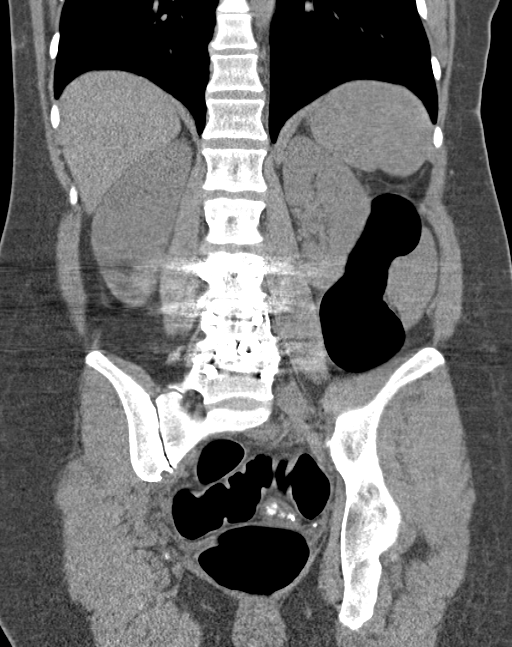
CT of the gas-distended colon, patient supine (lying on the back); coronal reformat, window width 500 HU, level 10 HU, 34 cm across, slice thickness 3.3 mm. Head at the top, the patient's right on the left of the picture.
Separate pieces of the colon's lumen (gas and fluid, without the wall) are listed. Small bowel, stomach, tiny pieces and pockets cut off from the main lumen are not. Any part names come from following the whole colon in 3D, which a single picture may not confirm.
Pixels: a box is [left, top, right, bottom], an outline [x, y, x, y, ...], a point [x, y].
5 separate pieces of colon lumen.
1. Colonic loop, near the midline: outline [258, 458, 269, 462, 269, 477, 265, 484, 260, 485, 250, 517, 230, 521, 225, 514, 220, 525, 194, 537, 183, 535, 174, 517, 175, 498, 186, 494, 200, 501, 207, 491, 218, 484, 231, 490, 230, 478, 237, 473, 244, 476, 247, 465]; 2.4 cm wide; filled with gas.
2. Colonic loop, near the midline: [198, 442, 242, 481]; 2.0 cm wide; filled with gas.
3. Rectum, near the midline: [200, 527, 307, 591]; 4.1 cm wide; gas only.
4. Colonic loop, on the patient's left: [290, 455, 328, 517]; 2.4 cm wide; gas-filled, no fluid.
5. Colonic loop, on the patient's left: outline [388, 195, 407, 202, 419, 225, 415, 245, 388, 261, 379, 296, 399, 321, 402, 340, 383, 360, 363, 368, 346, 368, 329, 354, 321, 306, 327, 292, 346, 275, 375, 200]; 4.8 cm wide; gas only.